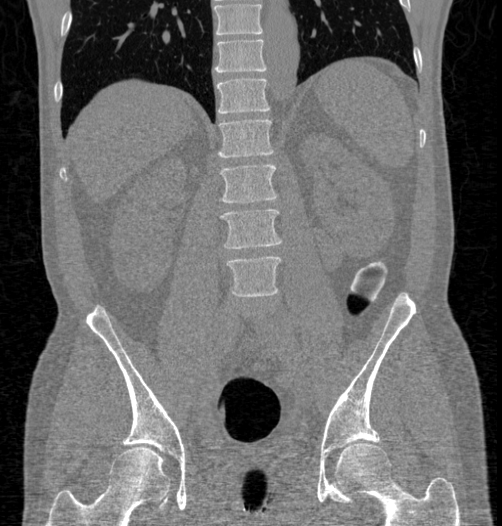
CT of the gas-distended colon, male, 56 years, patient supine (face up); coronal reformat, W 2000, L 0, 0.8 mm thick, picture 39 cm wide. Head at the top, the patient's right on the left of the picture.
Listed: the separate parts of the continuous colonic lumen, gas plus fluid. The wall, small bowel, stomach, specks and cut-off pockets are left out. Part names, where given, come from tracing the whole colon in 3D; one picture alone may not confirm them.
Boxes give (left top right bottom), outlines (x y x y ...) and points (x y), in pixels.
Colon lumen: 3 pieces.
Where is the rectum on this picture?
Near the midline, (243 471 265 509), 1.5 cm wide, filled with gas.
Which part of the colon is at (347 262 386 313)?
Descending colon near the sigmoid colon, 2.1 cm wide, part gas, part fluid.
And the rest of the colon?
Rectosigmoid region, near the midline, (220 379 279 441), 4.2 cm wide, gas-filled, no fluid.